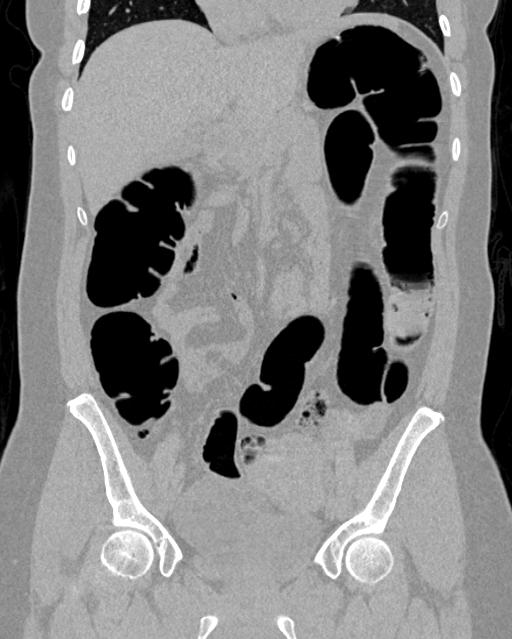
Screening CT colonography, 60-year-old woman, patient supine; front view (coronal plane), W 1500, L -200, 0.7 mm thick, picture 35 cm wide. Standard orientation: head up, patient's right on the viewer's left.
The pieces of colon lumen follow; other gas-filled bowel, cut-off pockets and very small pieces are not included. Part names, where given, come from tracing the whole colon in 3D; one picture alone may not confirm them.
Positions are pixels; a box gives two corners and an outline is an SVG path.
The open lumen of the colon shows in 9 places.
1. Ascending colon near the right colic (hepatic) flexure, on the patient's right: outline M167 168L187 173L192 183L190 204L184 203L182 209L177 200L173 203L183 223V234L179 239L168 235L174 246L163 240L158 242L159 247L173 251L169 269L161 274L151 266L147 268L159 283L149 296L138 291L136 298L127 302L96 305L87 292L98 233L96 216L113 200L123 204L128 212H138L139 208L122 196L123 190L133 182L153 190L154 185L143 176L154 169Z; 4.3 cm wide; no fluid.
2. Ascending colon, on the patient's right: x1=91 y1=312 x2=177 y2=424; 4.1 cm wide; no fluid.
3. Cecum, on the patient's right: outline M209 474L248 478L271 497L278 513L273 522L261 524L215 559L203 558L181 536L167 512L172 500L181 497L192 482Z; 5.0 cm wide; filled with fluid, not tagged, about 20 HU.
4. Sigmoid colon, near the midline: outline M301 317L316 318L323 328V338L309 360L303 363V380L295 402L279 422L254 423L240 411L241 399L254 384L263 391L272 389L271 384L260 378L264 356L283 329Z; 2.9 cm wide; gas only.
5. Descending colon running into the splenic flexure, on the patient's left: outline M360 26L387 29L411 45L421 55L417 57L419 75L428 70L435 79L440 110L432 117L415 121L434 122V138L396 147L427 145L432 158L416 150L402 153L381 138L363 101L369 95L384 92L383 87L360 93L350 77L354 97L335 107H320L309 96L310 65L317 49L331 40L341 43L343 31Z; 4.1 cm wide; gas only.
6. Sigmoid colon, on the patient's left: x1=325 y1=111 x2=373 y2=203; 3.1 cm wide; filled with gas.
7. Sigmoid colon near the descending colon, on the patient's left: x1=337 y1=268 x2=386 y2=403; 3.0 cm wide; filled with gas.
8. Sigmoid colon, on the patient's left: x1=379 y1=168 x2=435 y2=342; 3.7 cm wide; about 30% fluid, not tagged, about 40 HU, fluid at x1=384 y1=272 x2=435 y2=338.
9. Descending colon near the sigmoid colon, on the patient's left: x1=384 y1=362 x2=407 y2=402; 1.4 cm wide; gas only.